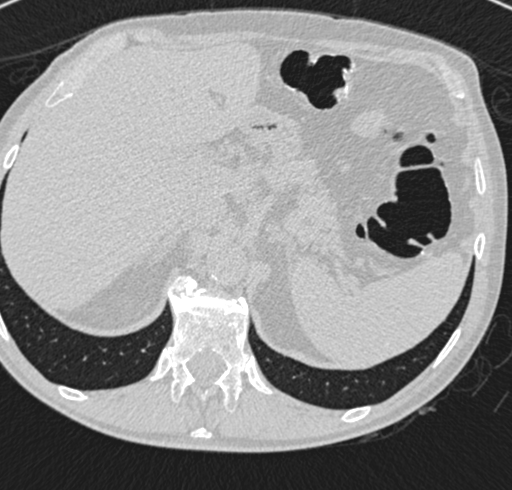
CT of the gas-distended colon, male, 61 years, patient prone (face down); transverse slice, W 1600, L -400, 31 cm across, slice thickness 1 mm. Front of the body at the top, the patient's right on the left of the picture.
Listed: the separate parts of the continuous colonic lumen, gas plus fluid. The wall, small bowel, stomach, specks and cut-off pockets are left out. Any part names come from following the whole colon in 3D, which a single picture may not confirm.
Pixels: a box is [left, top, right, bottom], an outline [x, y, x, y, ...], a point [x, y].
Height: about 11 cm above the top of the iliac crests. 3 separate pieces of colon lumen.
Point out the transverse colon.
On the patient's left, outline [294, 51, 307, 53, 307, 66, 315, 65, 323, 56, 344, 56, 348, 59, 348, 67, 343, 66, 340, 70, 344, 83, 332, 90, 330, 94, 335, 102, 330, 107, 315, 106, 306, 93, 284, 81, 281, 75, 282, 63], 2.0 cm wide, gas-filled; some tagged residue lies along the wall.
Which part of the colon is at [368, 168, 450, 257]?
Descending colon running into the splenic flexure, 3.1 cm wide, filled with gas.
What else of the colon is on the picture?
Splenic flexure, on the patient's left, [401, 146, 432, 165], 1.1 cm wide, no fluid.